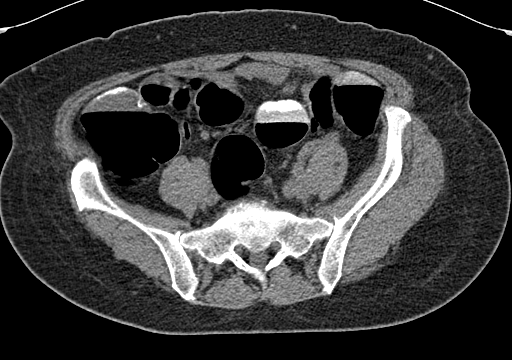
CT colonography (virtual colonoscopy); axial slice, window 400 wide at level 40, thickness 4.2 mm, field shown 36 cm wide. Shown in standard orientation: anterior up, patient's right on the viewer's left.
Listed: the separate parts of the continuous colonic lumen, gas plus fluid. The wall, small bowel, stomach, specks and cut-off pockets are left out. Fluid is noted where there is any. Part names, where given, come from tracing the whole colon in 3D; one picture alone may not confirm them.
In pixels: boxes by their left, top, right and bottom edges, outlines as x,y pairs in turn, points as (x, y).
Patient prone (lying on the front): fluid settles along the front wall.
Level: about 4 cm below the iliac crests. The open lumen of the colon shows in 4 places.
Cecum, on the patient's right, at (l=83, t=87, r=178, b=175): 4.2 cm wide, about 20% fluid, not tagged, about 60 HU, up to 20 mm deep, fluid at (l=83, t=87, r=146, b=115). Rectosigmoid region, near the midline, at outline (231,136,248,139,258,150,263,164,262,170,257,176,239,178,241,179,237,184,240,191,227,195,215,184,213,169,228,171,218,147,222,140): 2.5 cm wide. Sigmoid colon, on the patient's left, at (l=256, t=99, r=308, b=145): 3.1 cm wide, 55% of it is fluid, tagged (230 HU), up to 19 mm deep, fluid at (l=256, t=99, r=308, b=125). Junction of the sigmoid and descending colon, on the patient's left, at (l=335, t=69, r=381, b=133): 3.0 cm wide, 25% of it is fluid, about 110 HU, up to 14 mm deep, fluid at (l=337, t=69, r=381, b=88).